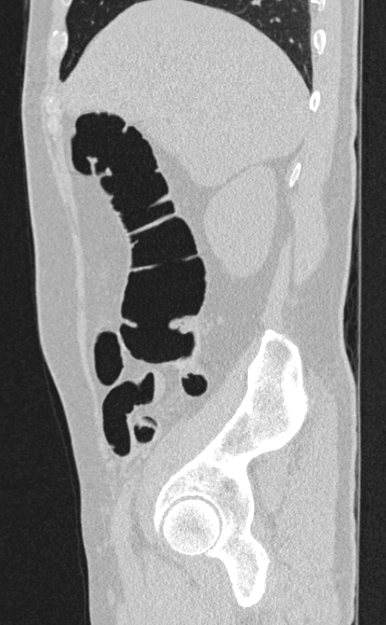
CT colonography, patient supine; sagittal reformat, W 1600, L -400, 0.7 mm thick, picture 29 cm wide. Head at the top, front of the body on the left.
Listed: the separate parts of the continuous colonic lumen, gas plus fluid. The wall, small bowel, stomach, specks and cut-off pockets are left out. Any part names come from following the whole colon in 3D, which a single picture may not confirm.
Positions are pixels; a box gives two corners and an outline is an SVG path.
The plane lies 8 cm right of the midline. The open lumen of the colon shows in 2 places.
Hepatic flexure running into the ascending colon at outline M90 113L118 116L124 123L123 134L129 127L138 131L151 150L156 165L153 170L160 173L167 188L148 206L170 202L172 212L128 231L123 214L112 203L114 195L101 183L102 178L113 175L110 167L96 171L98 158L86 155L90 172L84 174L73 162L72 139L77 133V120Z: 3.5 cm wide, gas-filled, no fluid. Stretch from the ascending colon to the cecum at x1=120 y1=218 x2=204 y2=362: 4.2 cm wide, filled with gas.